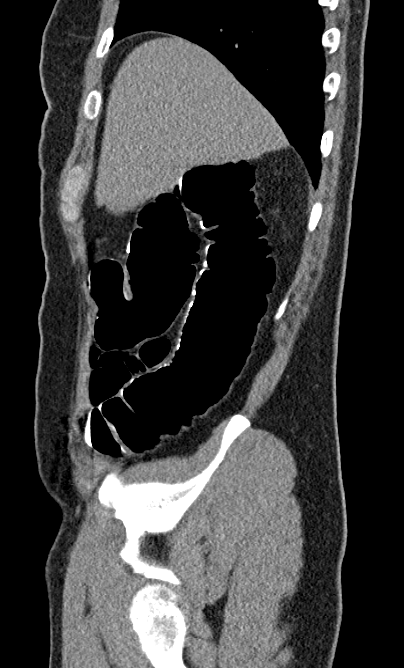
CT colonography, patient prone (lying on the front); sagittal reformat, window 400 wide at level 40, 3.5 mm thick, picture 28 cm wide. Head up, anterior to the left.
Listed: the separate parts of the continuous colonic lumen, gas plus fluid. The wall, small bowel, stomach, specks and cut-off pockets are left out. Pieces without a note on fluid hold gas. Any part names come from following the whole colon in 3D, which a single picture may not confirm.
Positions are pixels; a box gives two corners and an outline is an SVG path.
The plane lies 11 cm right of the midline. The open lumen of the colon shows in 3 places.
1. Cecum: outline M95 410L98 412L102 419L110 437L118 446L117 453L102 452L93 445L88 444L86 437V427L88 421L89 423L92 422V414Z; 1.6 cm wide; about 15% fluid, tagged bright, near 840 HU, up to 5 mm deep, fluid at x1=86 y1=421 x2=92 y2=445.
2. Transverse colon near the hepatic flexure: outline M162 196L174 198L187 232L195 238L193 253L197 258L189 263L194 273L188 293L163 330L131 345L106 349L96 337L101 308L92 291L90 271L103 262L117 264L121 270L122 298L127 302L135 299L128 266L132 237L136 230L147 228L140 224V216L146 207H158Z; 4.2 cm wide; gas, with bright residue at its wall.
3. Stretch from the hepatic flexure to the upper cecum or lowest ascending colon: outline M241 162L252 172L247 188L256 211L252 218L265 232L255 237L265 242L263 258L273 266L248 351L215 401L175 431L158 433L150 446L131 447L102 406L118 398L146 424L124 391L176 363L198 282L212 270L209 250L218 240L207 234L223 224H204V214L184 197L183 179L199 168Z; 4.6 cm wide; gas-filled; some tagged residue lies along the wall.